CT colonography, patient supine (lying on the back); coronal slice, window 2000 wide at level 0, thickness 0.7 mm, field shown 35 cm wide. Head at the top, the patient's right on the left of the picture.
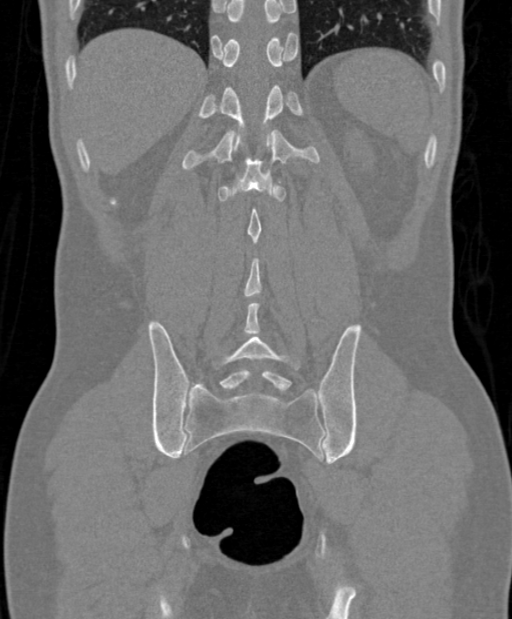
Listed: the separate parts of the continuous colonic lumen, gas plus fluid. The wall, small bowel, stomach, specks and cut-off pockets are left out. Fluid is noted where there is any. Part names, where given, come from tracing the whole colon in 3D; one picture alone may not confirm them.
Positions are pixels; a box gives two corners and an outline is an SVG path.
The open lumen of the colon shows in one place.
Rectum near the sigmoid colon, near the midline, at x1=193 y1=442 x2=302 y2=564: 4.7 cm wide.